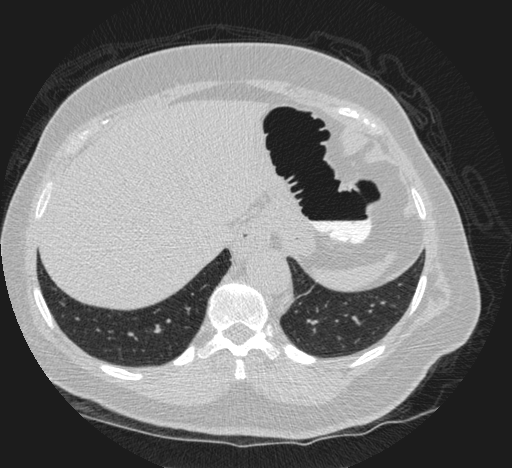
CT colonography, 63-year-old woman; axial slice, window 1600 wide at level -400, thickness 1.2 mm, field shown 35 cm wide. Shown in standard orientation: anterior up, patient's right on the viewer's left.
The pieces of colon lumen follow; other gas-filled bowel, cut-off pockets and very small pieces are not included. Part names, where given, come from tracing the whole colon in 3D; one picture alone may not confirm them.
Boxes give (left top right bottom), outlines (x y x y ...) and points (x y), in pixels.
The fluid lies against the back wall of the bowel, so the patient is supine (lying on the back).
Height: about 16 cm above the iliac crests. The open lumen of the colon shows in one place.
1. Colon, on the patient's left: outline (281 107 310 113 313 120 323 122 318 130 326 130 329 135 319 142 324 147 322 160 332 170 333 179 339 181 339 193 353 190 359 194 360 181 374 184 379 196 365 204 369 231 361 242 342 242 315 229 302 211 303 198 296 197 304 189 291 190 298 183 289 182 295 175 285 178 277 173 266 145 269 133 264 131 264 120 272 110); 3.5 cm wide; fluid fills about 15%, contrast-tagged, about 340 HU, up to 18 mm deep, fluid at (307 217 369 243).